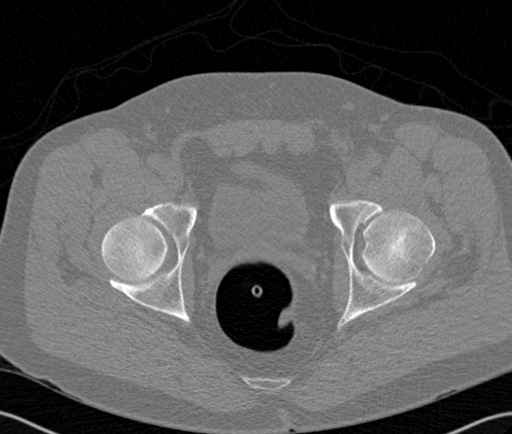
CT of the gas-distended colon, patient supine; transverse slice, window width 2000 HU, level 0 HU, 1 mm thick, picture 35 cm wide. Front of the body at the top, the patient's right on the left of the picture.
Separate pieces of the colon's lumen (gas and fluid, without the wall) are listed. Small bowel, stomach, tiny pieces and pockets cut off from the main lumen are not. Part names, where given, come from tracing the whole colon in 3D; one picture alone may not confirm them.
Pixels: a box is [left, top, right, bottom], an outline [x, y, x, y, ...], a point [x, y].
The slice lies about 16 cm below the top of the iliac crests. One piece of colon lumen.
1. Rectum, near the midline: [216, 264, 292, 350]; 4.5 cm wide; filled with gas.